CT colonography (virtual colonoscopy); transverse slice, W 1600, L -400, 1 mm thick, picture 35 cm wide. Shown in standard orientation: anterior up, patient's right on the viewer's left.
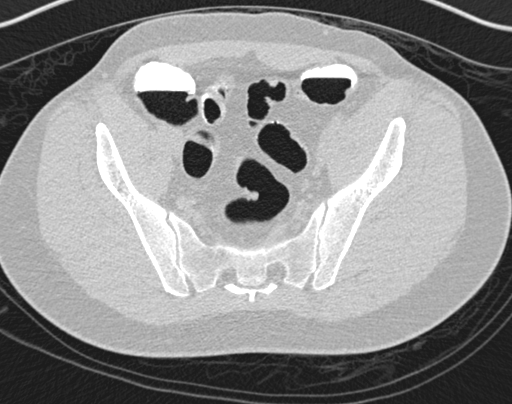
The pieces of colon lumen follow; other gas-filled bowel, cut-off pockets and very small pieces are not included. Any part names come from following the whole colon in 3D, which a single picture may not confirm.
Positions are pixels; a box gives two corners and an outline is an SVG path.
The fluid lies against the front wall of the bowel, so the patient is prone (face down).
Level: about 8 cm below the top of the iliac crests. 5 separate pieces of colon lumen.
| Part | Side | Place | Width | Content |
| --- | --- | --- | --- | --- |
| cecum | on the patient's right | x1=137 y1=63 x2=196 y2=123 | 3.2 cm | fluid fills about 50%, tagged bright, near 1120 HU, up to 21 mm deep, fluid at x1=137 y1=63 x2=190 y2=93 |
| sigmoid colon | on the patient's right | x1=183 y1=141 x2=211 y2=176 | 1.9 cm | filled with gas |
| sigmoid colon near the rectum | near the midline | outline M250 160L263 166L277 182L285 187L288 193L287 201L279 211L267 219L235 220L227 215L229 204L241 199L254 202L259 198L257 190H251L246 185L242 186L237 178L242 164Z | 2.0 cm | gas-filled, no fluid |
| sigmoid colon | near the midline | outline M275 123L282 126L288 132V136L296 142L305 155V163L297 171H293L278 162L259 144L258 139L261 130L266 125H273Z | 2.0 cm | gas-filled, no fluid |
| sigmoid colon | on the patient's left | x1=302 y1=64 x2=352 y2=103 | 2.4 cm | 40% of it is fluid, contrast-tagged, about 1120 HU, up to 12 mm deep, fluid at x1=302 y1=64 x2=352 y2=80 |
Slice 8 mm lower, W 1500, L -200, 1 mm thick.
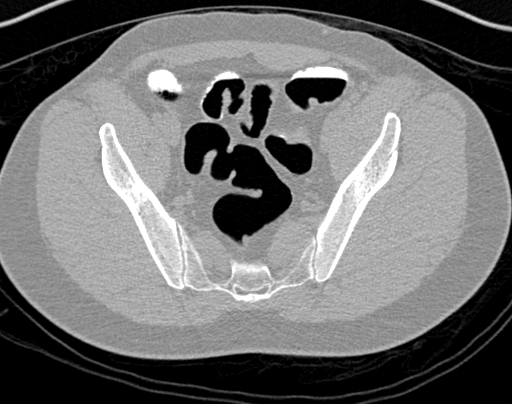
4 separate pieces of colon lumen.
| Part | Side | Place | Width | Content |
| --- | --- | --- | --- | --- |
| cecum | on the patient's right | x1=158 y1=69 x2=180 y2=99 | 1.4 cm | about 85% fluid, contrast-tagged, about 1140 HU, up to 17 mm deep, fluid at x1=158 y1=69 x2=180 y2=93 |
| sigmoid colon near the rectum | near the midline | outline M199 123L223 128L228 136V154L238 145L255 148L289 190L288 206L250 234L243 233L240 239L218 226L214 207L226 195L257 199L263 190L234 185V168L223 179L214 177L216 148L203 155L198 172L187 169L186 135Z | 2.8 cm | no fluid |
| sigmoid colon | near the midline | outline M269 136L280 138L287 145L302 144L306 146L311 152L309 168L301 173L291 171L266 147V139Z | 1.9 cm | no fluid |
| sigmoid colon | on the patient's left | x1=286 y1=67 x2=347 y2=107 | 2.3 cm | about 30% fluid, tagged (1140 HU), up to 10 mm deep, fluid at x1=291 y1=67 x2=347 y2=80 |
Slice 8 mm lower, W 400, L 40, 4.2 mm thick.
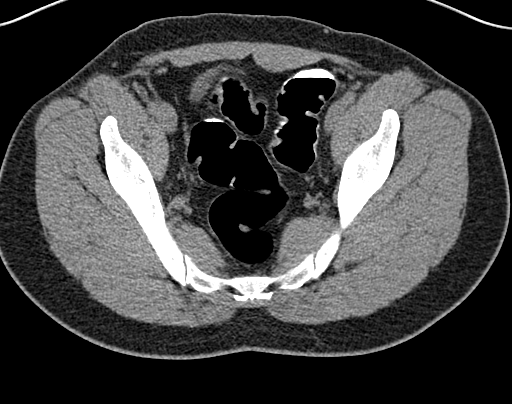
2 separate pieces of colon lumen.
| Part | Side | Place | Width | Content |
| --- | --- | --- | --- | --- |
| sigmoid colon near the rectum | near the midline | outline M202 123H221L227 127L234 135L227 144L229 150L239 141L256 145L275 175L274 186L282 195L276 210L258 224L241 219L236 222L244 237L256 234L267 239L268 249L260 258H241L231 251L210 221L211 208L228 193L271 197L277 190L269 185H236L235 174L225 184L204 178L200 173L204 155L189 156L193 132Z | 2.4 cm | gas-filled; some tagged residue lies along the wall |
| sigmoid colon | on the patient's left | outline M311 70L328 72L333 77V87L327 97L324 92L315 95V99L321 103L316 111L307 108L302 112L304 117L315 122V135L311 142L312 160L300 170L282 162L275 154L276 148L286 142L280 132L291 122L290 117L282 113L279 98L287 94L286 85L295 75Z | 2.0 cm | about 10% fluid, tagged (1310 HU), up to 8 mm deep, fluid at x1=293 y1=70 x2=333 y2=80 |